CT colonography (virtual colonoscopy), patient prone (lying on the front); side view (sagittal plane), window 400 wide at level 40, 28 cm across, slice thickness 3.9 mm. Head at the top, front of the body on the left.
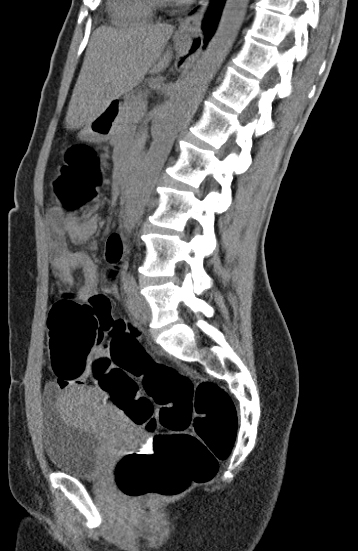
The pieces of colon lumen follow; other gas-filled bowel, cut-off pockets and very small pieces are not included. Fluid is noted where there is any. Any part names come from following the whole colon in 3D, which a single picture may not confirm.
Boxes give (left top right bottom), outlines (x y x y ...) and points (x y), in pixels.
The plane lies 1 cm left of the midline. The open lumen of the colon shows in 7 places.
1. Transverse colon: (48 300 96 378); 2.9 cm wide.
2. Transverse colon: (55 146 97 205); 2.6 cm wide.
3. Sigmoid colon: (95 361 108 375); 0.7 cm wide.
4. Sigmoid colon: outline (113 370 122 372 134 383 136 388 131 396 132 402 136 402 141 398 144 398 148 402 151 413 141 422 136 422 116 403 111 392 102 387 100 380); 1.9 cm wide.
5. Sigmoid colon: outline (121 335 134 339 154 365 170 369 190 383 190 411 186 426 176 429 164 425 161 410 172 409 175 402 170 399 159 403 144 385 145 371 136 374 115 362 111 345); 2.4 cm wide.
6. Rectum: (117 435 216 494); 3.6 cm wide; gas-filled; some tagged residue lies along the wall.
7. Upper rectum or lowest sigmoid colon: (194 384 235 458); 2.6 cm wide.